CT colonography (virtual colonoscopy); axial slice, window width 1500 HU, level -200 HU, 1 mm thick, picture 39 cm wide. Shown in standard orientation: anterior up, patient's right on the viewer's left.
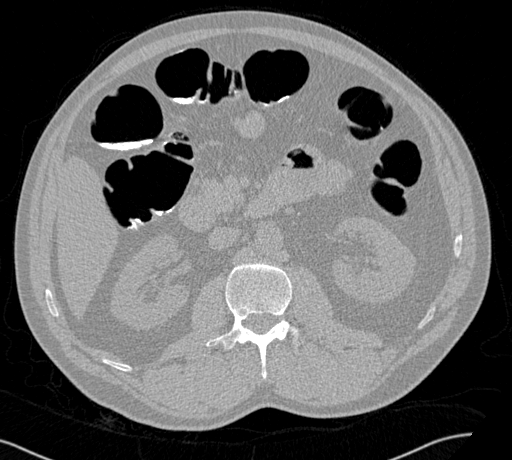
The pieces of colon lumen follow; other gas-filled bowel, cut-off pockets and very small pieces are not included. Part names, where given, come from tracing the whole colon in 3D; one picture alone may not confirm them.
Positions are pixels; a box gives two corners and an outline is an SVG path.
Position: supine (face up), as the fluid layers on the back side.
Height: about 9 cm above the top of the iliac crests. Colon lumen: 8 pieces.
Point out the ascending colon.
On the patient's right, x1=104 y1=151 x2=192 y2=225, 4.1 cm wide, gas, with bright residue at its wall.
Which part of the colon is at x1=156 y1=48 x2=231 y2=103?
Transverse colon, 3.2 cm wide, about 5% fluid, tagged (1050 HU), up to 6 mm deep, fluid at x1=172 y1=96 x2=194 y2=103.
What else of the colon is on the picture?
Hepatic flexure, on the patient's right, x1=91 y1=85 x2=162 y2=149, 4.2 cm wide, about 10% fluid, tagged bright, near 1160 HU, up to 9 mm deep, fluid at x1=99 y1=138 x2=152 y2=149.
Hepatic flexure, on the patient's right, x1=165 y1=143 x2=192 y2=158, 0.9 cm wide, gas only.
Transverse colon, near the midline, x1=243 y1=50 x2=308 y2=105, 3.6 cm wide, under 5% fluid, tagged (690 HU), up to 5 mm deep, fluid at x1=277 y1=95 x2=289 y2=101.
Transverse colon, on the patient's left, outline M355 87L377 93L384 108L386 110L390 107L391 109L390 121L384 127L380 124L377 133L366 138L356 137L352 133L351 127L362 131H370L371 128L350 119L348 103L342 108L338 104L341 95Z, 2.5 cm wide, no fluid.
Descending colon, on the patient's left, x1=372 y1=182 x2=405 y2=214, 1.8 cm wide, filled with gas.
Descending colon, on the patient's left, x1=374 y1=141 x2=420 y2=186, 2.7 cm wide, gas-filled, no fluid.